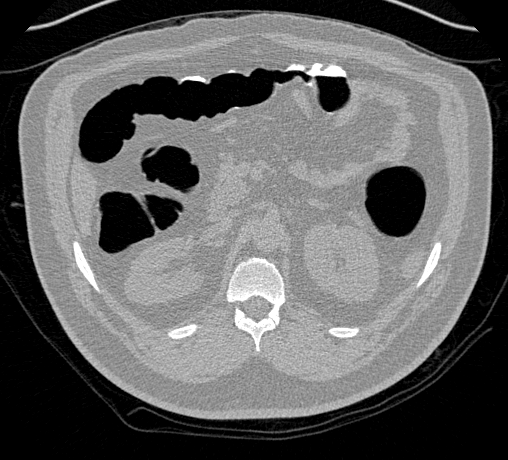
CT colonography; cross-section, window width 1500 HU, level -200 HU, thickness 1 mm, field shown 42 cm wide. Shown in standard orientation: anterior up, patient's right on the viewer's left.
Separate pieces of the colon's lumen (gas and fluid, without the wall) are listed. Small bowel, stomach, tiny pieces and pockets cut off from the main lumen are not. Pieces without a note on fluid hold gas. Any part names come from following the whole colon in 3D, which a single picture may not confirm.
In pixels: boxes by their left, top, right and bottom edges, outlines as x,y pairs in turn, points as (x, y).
Position: prone (lying on the front), as the fluid layers on the anterior side.
The slice lies about 13 cm above the iliac crests. The open lumen of the colon shows in 5 places.
1. Transverse colon, across the midline: outline (315,63,323,69,337,65,345,72,349,93,333,110,323,108,315,76,306,81,294,74,282,82,274,80,270,94,260,102,234,105,210,117,201,114,192,120,134,112,130,120,133,133,121,140,113,156,98,162,82,154,79,143,84,118,115,90,142,85,153,77,170,77,180,85,183,78,197,76,208,85,224,74,249,77,256,69,284,73,292,65,304,66,307,71); 3.6 cm wide; about 5% fluid, contrast-tagged, about 1040 HU, up to 12 mm deep, fluid at (l=286, t=63, r=345, b=77) and (l=185, t=76, r=206, b=84).
2. Right colic (hepatic) flexure running into the ascending colon, on the patient's right: (l=99, t=192, r=153, b=252); 3.7 cm wide.
3. Transverse colon, on the patient's right: outline (165,146,176,147,185,151,189,155,189,163,197,169,197,182,185,188,184,191,160,181,158,177,153,181,148,179,142,167,144,159,153,156); 3.0 cm wide.
4. Right colic (hepatic) flexure, on the patient's right: outline (146,195,156,196,162,199,165,198,179,203,181,209,180,210,175,206,173,209,177,214,176,219,171,224,161,229,156,224,155,218,153,216,154,215,151,214,148,208,147,204,149,201,147,200); 1.8 cm wide.
5. Descending colon near the splenic flexure, on the patient's left: (l=365, t=167, r=425, b=236); 4.8 cm wide.